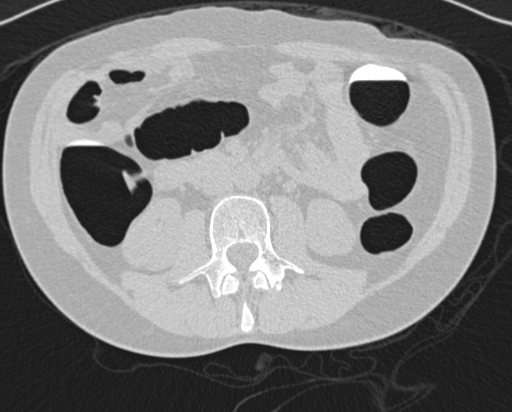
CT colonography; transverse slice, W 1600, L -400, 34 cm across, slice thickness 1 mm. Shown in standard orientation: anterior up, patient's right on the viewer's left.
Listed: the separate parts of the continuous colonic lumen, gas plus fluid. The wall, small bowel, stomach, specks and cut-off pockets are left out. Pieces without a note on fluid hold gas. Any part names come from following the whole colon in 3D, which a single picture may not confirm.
Pixels: a box is [left, top, right, bottom], an outline [x, y, x, y, ...], a point [x, y].
Patient prone (lying on the front): fluid settles along the front wall.
Level: about 6 cm above the iliac crests. 5 separate pieces of colon lumen.
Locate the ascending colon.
On the patient's right, [61, 140, 151, 245], 3.9 cm wide, a little fluid, contrast-tagged, about 340 HU, up to 5 mm deep, fluid at [68, 140, 101, 147].
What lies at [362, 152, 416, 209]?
Transverse colon, 3.1 cm wide.
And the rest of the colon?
Transverse colon near the right colic (hepatic) flexure, on the patient's right, [135, 101, 248, 159], 3.1 cm wide.
Transverse colon, on the patient's left, [350, 64, 408, 124], 3.6 cm wide, about 25% fluid, contrast-tagged, about 930 HU, up to 13 mm deep, fluid at [350, 64, 404, 83].
Descending colon, on the patient's left, [361, 213, 411, 253], 2.3 cm wide.